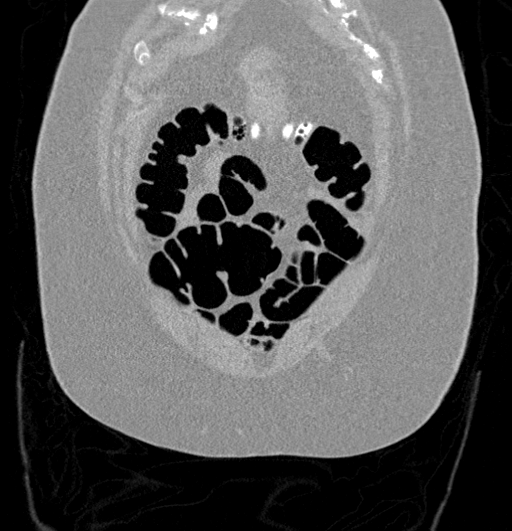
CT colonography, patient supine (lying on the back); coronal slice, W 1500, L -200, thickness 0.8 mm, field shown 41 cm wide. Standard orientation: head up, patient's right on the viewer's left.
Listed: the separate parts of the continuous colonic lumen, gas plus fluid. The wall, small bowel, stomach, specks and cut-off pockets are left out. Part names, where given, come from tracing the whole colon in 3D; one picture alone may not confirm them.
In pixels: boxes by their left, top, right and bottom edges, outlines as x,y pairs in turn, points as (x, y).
The open lumen of the colon shows in 5 places.
Loop of colon, on the patient's right, at outline (207,105,224,112,227,135,221,137,206,121,208,141,195,143,192,155,176,155,176,162,186,170,185,188,176,189,183,194,183,202,179,212,160,212,174,219,170,233,166,236,151,233,137,215,138,210,149,207,137,198,137,187,143,183,154,184,153,180,142,178,141,168,147,163,157,164,149,155,158,153,153,148,155,142,164,145,158,133,162,126,170,122,180,128,176,116,183,109,195,108,201,114): 2.5 cm wide, gas-filled, no fluid. Loop of colon, on the patient's right, at outline (226,222,264,233,271,241,269,247,280,252,276,267,265,277,259,277,259,287,247,294,233,293,229,273,216,269,214,273,226,295,220,304,209,308,196,303,190,282,184,283,186,291,178,288,188,300,185,303,153,280,150,265,159,252,176,276,181,277,180,268,165,250,172,239,182,256,188,258,177,237,180,231,194,227,200,235,202,225,213,226,216,244,220,246,220,226): 4.0 cm wide, no fluid. Loop of colon, near the midline, at (l=232, t=119, r=244, b=138): 0.9 cm wide, both gas and fluid. Loop of colon, on the patient's left, at outline (287,124,290,124,294,127,301,124,315,125,308,133,301,138,297,139,294,134,290,134,287,137,283,134,283,129): 1.0 cm wide, filled with fluid, tagged bright, near 680 HU. Loop of colon, on the patient's left, at outline (319,126,337,132,341,145,349,142,357,149,360,157,352,164,353,170,362,164,369,170,368,179,360,187,363,195,361,204,356,209,349,208,346,202,358,192,351,190,341,197,332,195,329,186,338,178,332,175,326,180,318,179,315,171,319,165,310,164,304,155,306,144): 2.7 cm wide, filled with gas.